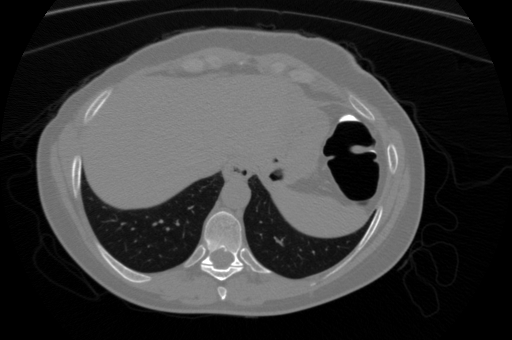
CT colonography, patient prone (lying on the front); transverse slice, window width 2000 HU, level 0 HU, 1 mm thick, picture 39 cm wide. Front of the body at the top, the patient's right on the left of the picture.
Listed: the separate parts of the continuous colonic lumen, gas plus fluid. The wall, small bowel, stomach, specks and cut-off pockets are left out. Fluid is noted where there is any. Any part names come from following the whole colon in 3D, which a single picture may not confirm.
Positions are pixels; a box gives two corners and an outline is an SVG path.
The slice lies about 20 cm above the iliac crests. The open lumen of the colon shows in one place.
1. Splenic flexure, on the patient's left: x1=324 y1=122 x2=378 y2=199; 3.2 cm wide; gas-filled; some tagged residue lies along the wall.